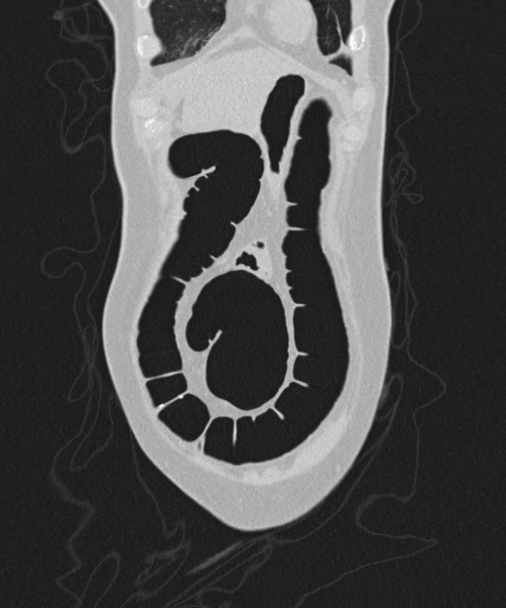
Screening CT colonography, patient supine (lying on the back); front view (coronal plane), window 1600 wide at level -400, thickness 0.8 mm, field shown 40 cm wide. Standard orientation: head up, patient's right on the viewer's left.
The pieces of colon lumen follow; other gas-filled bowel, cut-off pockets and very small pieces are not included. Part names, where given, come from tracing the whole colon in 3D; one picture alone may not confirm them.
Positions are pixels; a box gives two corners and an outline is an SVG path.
5 separate pieces of colon lumen.
Transverse colon running into the right colic (hepatic) flexure, on the patient's right, at outline M226 130L246 135L258 145L263 167L258 191L245 216L236 223L229 222L234 227L233 235L221 254L209 255L211 264L201 266V271L188 280L171 276L184 286L175 301L172 325L180 369L146 377L137 344L140 318L179 239L189 190L198 191L196 181L202 176L208 178L207 174L216 169L212 165L198 173L179 176L171 167L169 151L183 136Z: 4.0 cm wide, filled with gas. Transverse colon, on the patient's right, at outline M177 374H181L183 376L186 384L185 390L172 398L155 405L147 387V382Z: 1.9 cm wide, no fluid. Transverse colon, on the patient's right, at x1=159 y1=394 x2=209 y2=440: 3.1 cm wide, no fluid. Cecum near the ascending colon, near the midline, at x1=186 y1=270 x2=287 y2=409: 6.0 cm wide, gas-filled, no fluid. Transverse colon, on the patient's left, at outline M315 100L330 113L329 170L319 191L316 228L345 331L344 380L303 440L277 457L234 464L205 452L211 423L232 420L233 446L237 420L254 422L268 409L283 420L275 407L283 391L292 382L309 386L294 377L296 358L309 354L296 346L293 318L306 304L292 298L287 283L292 270L282 247L288 231L305 229L287 221L289 207L298 204L288 201L285 182L302 138L303 115Z: 3.9 cm wide, gas-filled, no fluid.